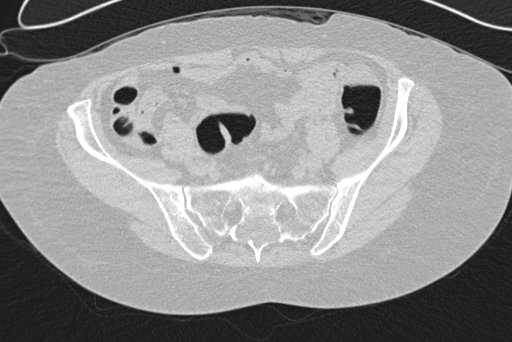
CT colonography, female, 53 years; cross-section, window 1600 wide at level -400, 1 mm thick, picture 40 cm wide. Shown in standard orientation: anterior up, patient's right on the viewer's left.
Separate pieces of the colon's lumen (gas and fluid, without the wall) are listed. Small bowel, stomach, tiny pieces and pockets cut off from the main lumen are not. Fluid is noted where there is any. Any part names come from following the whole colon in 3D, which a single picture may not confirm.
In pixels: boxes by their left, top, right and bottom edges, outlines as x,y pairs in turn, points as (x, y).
Position: prone (face down), as the fluid layers on the anterior side.
Height: about 6 cm below the top of the iliac crests. Colon lumen: 3 pieces.
1. Cecum, on the patient's right: (l=118, t=91, r=129, b=106); 0.8 cm wide; almost all gas.
2. Sigmoid colon, near the midline: outline (222,114,244,115,248,118,252,116,254,125,246,135,241,137,241,140,235,143,232,141,232,136,227,127,218,120,218,129,224,141,223,147,218,151,207,151,198,140,197,128,204,119); 1.8 cm wide.
3. Sigmoid-descending junction, on the patient's left: (l=342, t=63, r=379, b=129); 2.8 cm wide; fluid fills about 30%, untagged (20 HU), up to 20 mm deep, fluid at (l=345, t=63, r=377, b=87).